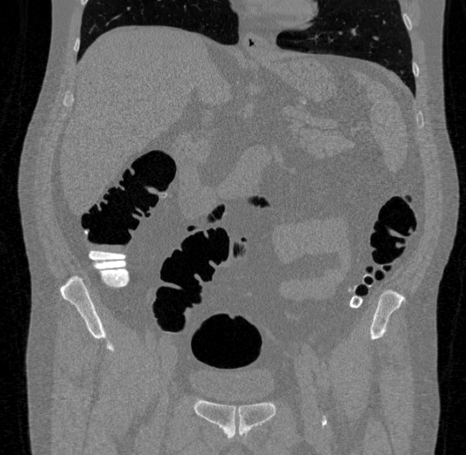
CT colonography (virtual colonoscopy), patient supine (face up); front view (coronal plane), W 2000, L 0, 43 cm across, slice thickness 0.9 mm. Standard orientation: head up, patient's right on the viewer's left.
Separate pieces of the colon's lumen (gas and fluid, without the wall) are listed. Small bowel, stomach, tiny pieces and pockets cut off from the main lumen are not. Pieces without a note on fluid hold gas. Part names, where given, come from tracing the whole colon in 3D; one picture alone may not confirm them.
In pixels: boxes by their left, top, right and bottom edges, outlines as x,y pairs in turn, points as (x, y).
Colon lumen: 7 pieces.
| Part | Side | Place | Width | Content |
| --- | --- | --- | --- | --- |
| hepatic flexure running into the ascending colon | on the patient's right | outline (152,151,169,156,175,170,165,189,143,186,149,194,157,196,154,206,149,205,145,212,149,214,146,216,139,207,133,206,141,214,130,213,138,223,134,229,127,228,130,238,123,244,89,240,90,229,82,226,82,216,89,214,95,205,100,212,100,204,108,203,104,195,109,194,111,188,124,191,125,187,120,184,124,180,123,174,128,170,133,176,134,161) | 3.3 cm | gas, with bright residue at its wall |
| ascending colon near the cecum | on the patient's right | (l=89, t=251, r=127, b=287) | 2.3 cm | filled with fluid, contrast-tagged, about 960 HU |
| sigmoid colon | on the patient's right | outline (211,228,224,230,228,238,227,256,218,263,211,259,207,261,214,269,210,280,204,281,196,272,193,274,200,286,200,300,184,308,182,328,175,331,164,329,154,312,158,289,183,288,161,278,163,264,175,250,183,250,182,243,186,238,202,232,208,239,207,230) | 2.8 cm | gas |
| sigmoid colon near the rectum | near the midline | (l=192, t=314, r=261, b=368) | 4.6 cm | gas |
| sigmoid colon | on the patient's left | (l=348, t=285, r=367, b=294) | 0.9 cm | fluid fills about 30%, contrast-tagged, about 260 HU, fluid at (l=348, t=286, r=357, b=292) |
| sigmoid-descending junction | on the patient's left | outline (393,197,398,197,405,202,413,214,415,226,414,229,412,226,408,227,407,233,409,234,407,235,390,226,386,227,387,232,392,237,403,239,403,242,396,240,394,247,403,248,400,254,392,260,379,263,373,257,373,252,377,248,371,244,371,236,377,231,374,227,379,220,381,208) | 2.6 cm | gas |
| sigmoid colon | on the patient's left | (l=374, t=271, r=382, b=279) | 0.7 cm | gas |